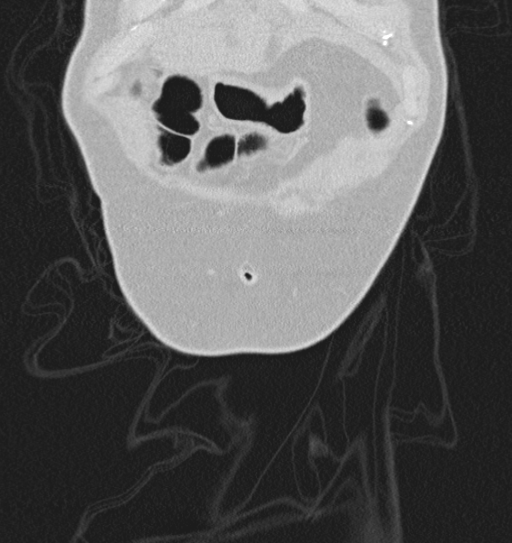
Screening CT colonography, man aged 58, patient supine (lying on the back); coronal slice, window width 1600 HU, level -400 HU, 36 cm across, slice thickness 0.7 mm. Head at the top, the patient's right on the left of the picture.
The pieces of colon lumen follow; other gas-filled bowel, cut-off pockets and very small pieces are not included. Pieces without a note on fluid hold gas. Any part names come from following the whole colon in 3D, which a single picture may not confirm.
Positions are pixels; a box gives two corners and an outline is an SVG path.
5 separate pieces of colon lumen.
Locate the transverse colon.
On the patient's right, x1=154 y1=76 x2=200 y2=134, 2.5 cm wide; on the patient's right, x1=160 y1=131 x2=189 y2=162, 1.7 cm wide; on the patient's right, x1=206 y1=136 x2=233 y2=165, 1.7 cm wide; near the midline, x1=239 y1=136 x2=257 y2=152, 0.8 cm wide; on the patient's left, x1=369 y1=110 x2=385 y2=128, 1.1 cm wide.